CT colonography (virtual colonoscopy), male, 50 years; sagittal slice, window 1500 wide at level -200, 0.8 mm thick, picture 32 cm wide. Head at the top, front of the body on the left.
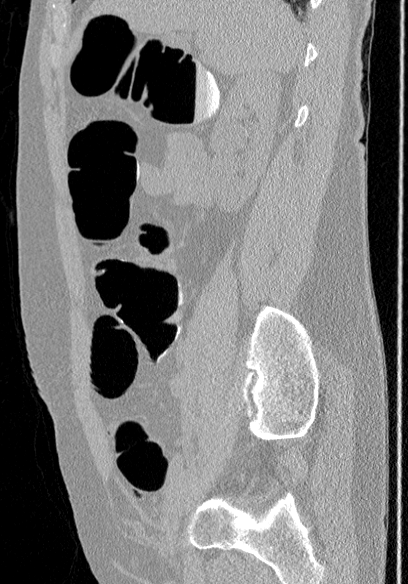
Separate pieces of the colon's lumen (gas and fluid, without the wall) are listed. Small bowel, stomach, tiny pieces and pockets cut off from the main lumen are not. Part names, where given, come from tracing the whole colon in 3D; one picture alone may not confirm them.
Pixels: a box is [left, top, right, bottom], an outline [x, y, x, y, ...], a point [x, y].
The fluid lies against the back wall of the bowel, so the patient is supine (lying on the back).
The plane lies 7 cm right of the midline. Colon lumen: 8 pieces.
1. Colonic loop: [68, 121, 136, 239]; 4.5 cm wide; gas, with bright residue at its wall.
2. Colonic loop: [71, 15, 133, 95]; 3.8 cm wide; filled with gas.
3. Colonic loop: [91, 316, 137, 398]; 3.6 cm wide; gas only.
4. Colonic loop: outline [113, 259, 167, 273, 180, 284, 183, 299, 180, 332, 154, 360, 140, 336, 117, 315, 122, 304, 107, 306, 96, 288, 96, 278, 107, 271, 105, 267, 97, 268, 97, 264]; 4.7 cm wide; fluid fills about 5%, about 170 HU, fluid at [172, 283, 183, 333].
5. Colonic loop: outline [132, 61, 133, 66, 127, 94, 126, 97, 122, 97, 119, 92, 116, 92, 115, 90, 131, 66]; 0.9 cm wide; filled with gas.
6. Colonic loop: [116, 422, 167, 490]; 3.3 cm wide; no fluid.
7. Colonic loop: [132, 41, 220, 123]; 4.7 cm wide; fluid fills about 25%, tagged bright, near 320 HU, up to 23 mm deep, fluid at [192, 62, 220, 122].
8. Colonic loop: [140, 224, 167, 253]; 1.7 cm wide; no fluid.